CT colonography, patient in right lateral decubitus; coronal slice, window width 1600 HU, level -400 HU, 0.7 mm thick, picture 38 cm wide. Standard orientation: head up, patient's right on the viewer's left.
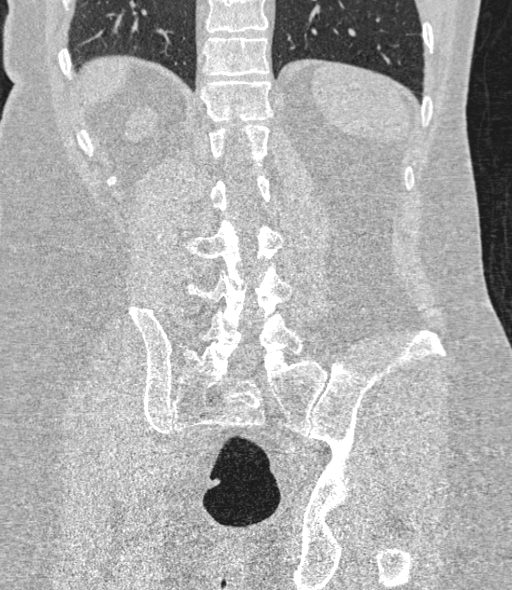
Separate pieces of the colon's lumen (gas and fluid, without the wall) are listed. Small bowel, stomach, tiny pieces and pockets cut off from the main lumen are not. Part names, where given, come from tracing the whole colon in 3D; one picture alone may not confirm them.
Pixels: a box is [left, top, right, bottom], an outline [x, y, x, y, ...], a point [x, y].
The open lumen of the colon shows in one place.
1. Rectum, near the midline: [203, 436, 279, 526]; 4.4 cm wide; filled with gas.